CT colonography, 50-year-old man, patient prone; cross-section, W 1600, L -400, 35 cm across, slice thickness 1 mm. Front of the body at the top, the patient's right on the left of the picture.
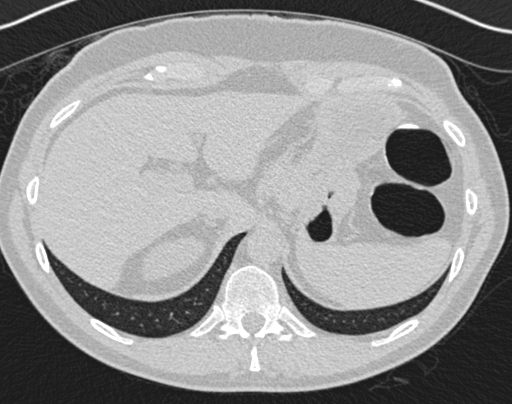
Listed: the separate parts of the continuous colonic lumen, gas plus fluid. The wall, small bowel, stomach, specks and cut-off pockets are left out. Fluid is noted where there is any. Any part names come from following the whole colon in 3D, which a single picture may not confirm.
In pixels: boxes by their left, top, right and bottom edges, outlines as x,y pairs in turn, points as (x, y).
Level: about 19 cm above the top of the iliac crests. 2 separate pieces of colon lumen.
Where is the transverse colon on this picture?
On the patient's left, (l=386, t=124, r=450, b=185), 3.5 cm wide, about 5% fluid, contrast-tagged, about 630 HU, up to 4 mm deep, fluid at (l=399, t=124, r=419, b=129).
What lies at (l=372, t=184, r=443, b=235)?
Descending colon near the left colic (splenic) flexure, 3.2 cm wide.